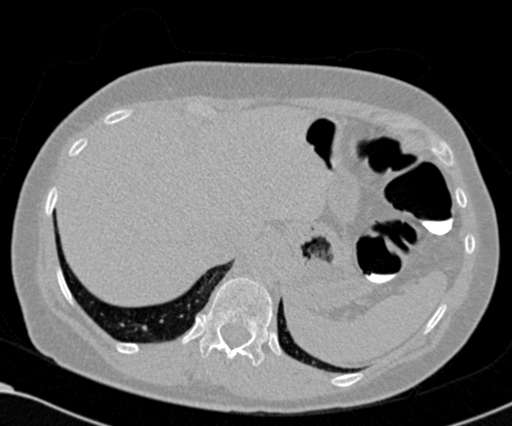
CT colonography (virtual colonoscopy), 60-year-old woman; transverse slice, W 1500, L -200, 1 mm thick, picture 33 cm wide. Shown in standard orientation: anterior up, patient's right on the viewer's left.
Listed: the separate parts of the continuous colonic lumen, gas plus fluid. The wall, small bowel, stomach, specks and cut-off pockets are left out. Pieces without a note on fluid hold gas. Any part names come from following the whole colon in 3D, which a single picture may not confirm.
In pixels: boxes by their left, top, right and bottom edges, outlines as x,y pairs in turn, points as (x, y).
The fluid lies against the posterior wall of the bowel, so the patient is supine (lying on the back).
Height: about 15 cm above the iliac crests. 4 separate pieces of colon lumen.
1. Descending colon near the splenic flexure, on the patient's left: (l=357, t=236, r=400, b=282); 2.1 cm wide; fluid fills about 15%, tagged (850 HU), up to 7 mm deep, fluid at (l=366, t=272, r=395, b=282).
2. Transverse colon, on the patient's left: outline (381,138,397,142,399,151,402,155,411,155,415,157,415,159,399,169,393,169,391,166,387,166,381,171,375,170,369,162,368,155,360,154,360,147); 1.8 cm wide.
3. Splenic flexure, on the patient's left: outline (396,221,399,221,402,224,406,223,414,231,415,240,413,242,410,242,400,234,399,235,401,242,407,248,406,250,401,248,387,234,381,233,378,230,374,229,375,226,378,224,386,225,387,223,393,223); 1.0 cm wide.
4. Splenic flexure, on the patient's left: outline (422,163,430,163,437,168,449,194,451,222,449,229,441,234,430,231,423,224,423,216,417,217,409,210,396,208,386,197,385,189,390,182); 3.0 cm wide; about 10% fluid, tagged bright, near 1870 HU, up to 12 mm deep, fluid at (l=423, t=217, r=451, b=234).
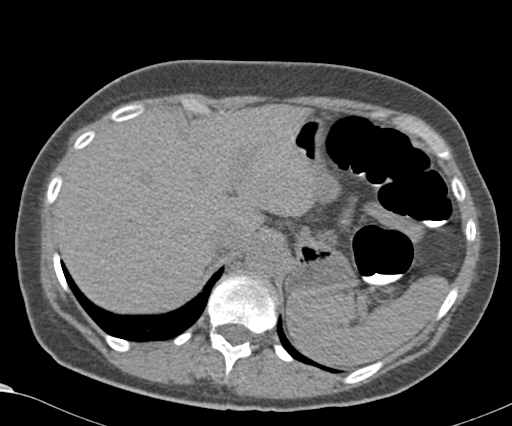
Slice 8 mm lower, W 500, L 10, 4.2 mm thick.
2 separate pieces of colon lumen.
1. Transverse colon near the splenic flexure, on the patient's left: outline (353,118,364,120,373,128,403,135,412,149,427,158,428,163,415,174,434,172,442,181,445,192,440,203,448,202,450,208,443,223,430,225,422,218,386,207,379,192,395,182,389,174,373,182,365,168,357,172,351,162,345,167,340,165,330,150,330,136,342,121); 2.9 cm wide; a little fluid, tagged bright, near 850 HU, up to 4 mm deep, fluid at (l=423, t=219, r=444, b=225).
2. Descending colon near the splenic flexure, on the patient's left: (l=354, t=227, r=411, b=283); 3.3 cm wide; about 15% fluid, contrast-tagged, about 820 HU, up to 8 mm deep, fluid at (l=364, t=271, r=400, b=283).
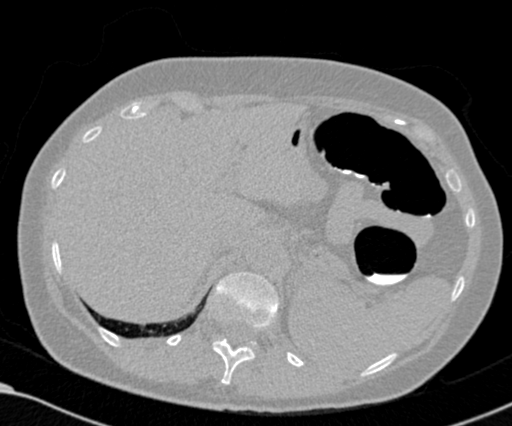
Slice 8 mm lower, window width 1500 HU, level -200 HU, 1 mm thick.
Colon lumen: 2 pieces.
1. Transverse colon near the splenic flexure, on the patient's left: outline (343,113,367,116,381,127,399,133,419,151,444,193,445,201,439,211,415,214,389,207,382,199,383,191,391,189,388,180,371,181,365,173,338,167,326,158,325,149,317,147,315,132,323,122); 3.5 cm wide; gas-filled; some tagged residue lies along the wall.
2. Descending colon near the splenic flexure, on the patient's left: (l=355, t=226, r=415, b=284); 3.5 cm wide; fluid fills about 15%, contrast-tagged, about 870 HU, up to 8 mm deep, fluid at (l=367, t=272, r=406, b=284).